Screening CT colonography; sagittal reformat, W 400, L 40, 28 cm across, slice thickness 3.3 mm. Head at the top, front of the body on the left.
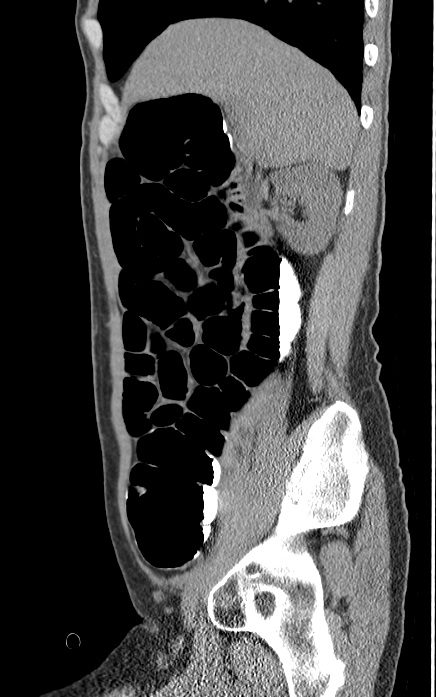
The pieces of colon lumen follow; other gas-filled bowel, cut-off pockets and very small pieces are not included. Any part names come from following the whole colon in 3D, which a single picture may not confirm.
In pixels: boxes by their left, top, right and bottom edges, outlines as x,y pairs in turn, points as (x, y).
Patient supine: fluid settles along the posterior wall.
The plane lies 6 cm right of the midline. Colon lumen: 4 pieces.
1. Right colic (hepatic) flexure running into the ascending colon: (l=121, t=95, r=231, b=183); 3.8 cm wide; a little fluid, tagged (310 HU), fluid at (l=222, t=118, r=231, b=142).
2. Stretch from the ascending colon to the cecum: outline (229,379,238,382,244,396,228,409,224,426,216,428,221,436,217,453,207,446,202,449,219,467,218,480,211,486,216,494,216,508,208,534,182,562,159,566,144,555,128,513,130,494,140,498,150,488,132,480,134,468,161,467,140,458,140,441,162,429,171,429,187,438,188,434,177,426,187,414,207,421,189,406,196,392,201,387,209,391,216,388,225,396,221,385); 4.8 cm wide; about 5% fluid, tagged (1280 HU), fluid at (l=198, t=459, r=219, b=540).
3. Ascending colon: (l=232, t=353, r=267, b=385); 1.7 cm wide; gas only.
4. Ascending colon: (l=244, t=253, r=298, b=357); 2.3 cm wide; 40% of it is fluid, tagged bright, near 1310 HU, fluid at (l=265, t=262, r=298, b=354).